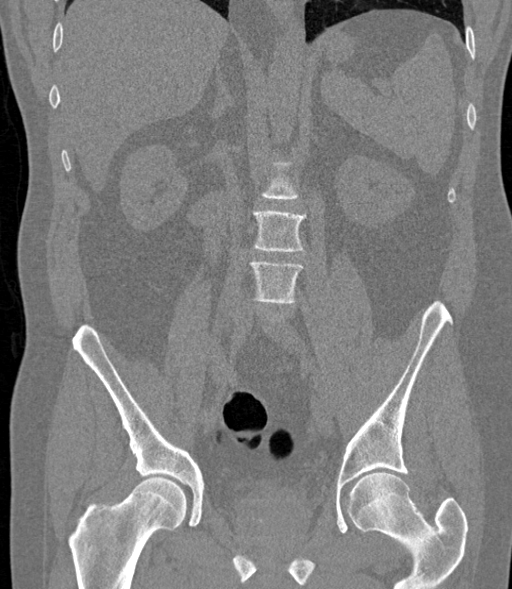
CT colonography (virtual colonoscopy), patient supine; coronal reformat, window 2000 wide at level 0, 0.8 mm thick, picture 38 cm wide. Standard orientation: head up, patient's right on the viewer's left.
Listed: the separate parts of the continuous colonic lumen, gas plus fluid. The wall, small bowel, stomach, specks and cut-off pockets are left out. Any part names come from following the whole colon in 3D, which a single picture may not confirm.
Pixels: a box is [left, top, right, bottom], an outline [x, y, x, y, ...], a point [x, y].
2 separate pieces of colon lumen.
1. Sigmoid colon, near the midline: [223, 392, 266, 430]; 2.4 cm wide; filled with gas.
2. Sigmoid colon near the rectum, near the midline: [270, 432, 291, 455]; 1.5 cm wide; filled with gas.